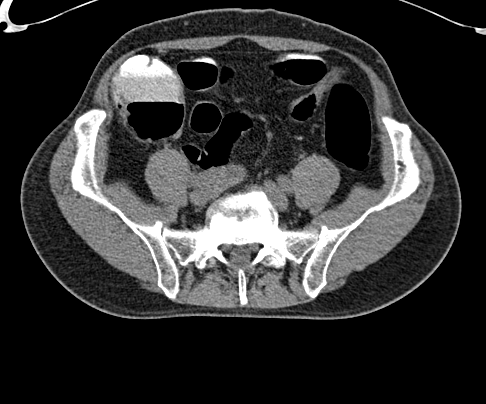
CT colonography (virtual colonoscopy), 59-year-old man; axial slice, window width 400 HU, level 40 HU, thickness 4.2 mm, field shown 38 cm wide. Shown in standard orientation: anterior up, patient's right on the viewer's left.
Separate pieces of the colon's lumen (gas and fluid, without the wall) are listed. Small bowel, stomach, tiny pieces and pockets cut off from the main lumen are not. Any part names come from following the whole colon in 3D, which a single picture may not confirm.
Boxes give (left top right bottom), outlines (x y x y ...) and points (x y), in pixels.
Patient prone: fluid settles along the anterior wall.
The slice lies about 4 cm below the iliac crests. 3 separate pieces of colon lumen.
1. Colon, on the patient's right: (178 58 215 88); 2.2 cm wide; 10% of it is fluid, tagged (260 HU), up to 6 mm deep, fluid at (196 58 213 65).
2. Colon, on the patient's left: (287 54 324 83); 2.2 cm wide; fluid fills about 20%, tagged (250 HU), up to 6 mm deep, fluid at (287 54 320 61).
3. Colon, on the patient's left: (327 87 369 164); 3.3 cm wide; filled with gas.